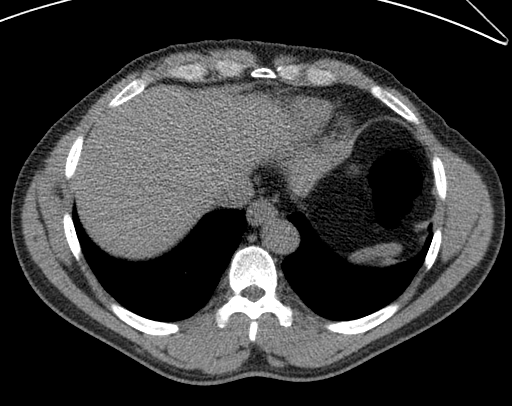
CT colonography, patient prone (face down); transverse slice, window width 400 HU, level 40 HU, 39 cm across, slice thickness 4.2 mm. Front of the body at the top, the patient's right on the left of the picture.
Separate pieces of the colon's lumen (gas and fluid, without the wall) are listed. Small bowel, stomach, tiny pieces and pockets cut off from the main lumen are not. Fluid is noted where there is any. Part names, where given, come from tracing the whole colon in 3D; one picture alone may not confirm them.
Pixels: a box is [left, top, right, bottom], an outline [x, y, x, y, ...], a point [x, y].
Height: about 23 cm above the top of the iliac crests. The open lumen of the colon shows in one place.
Left colic (splenic) flexure, on the patient's left, at [373, 155, 419, 213]: 3.3 cm wide.